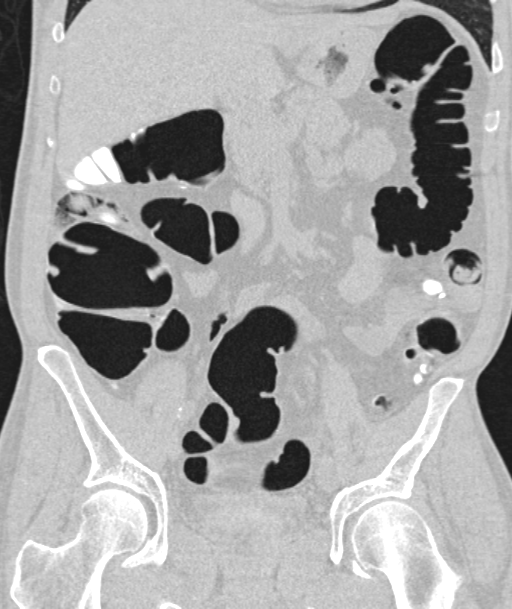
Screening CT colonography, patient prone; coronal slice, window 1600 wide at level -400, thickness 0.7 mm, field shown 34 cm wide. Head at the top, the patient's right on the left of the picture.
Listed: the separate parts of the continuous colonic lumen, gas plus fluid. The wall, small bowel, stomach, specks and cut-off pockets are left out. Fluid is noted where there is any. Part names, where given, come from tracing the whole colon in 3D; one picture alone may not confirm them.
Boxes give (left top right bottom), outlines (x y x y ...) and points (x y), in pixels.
12 separate pieces of colon lumen.
Cecum-ascending junction, on the patient's right, at (48 223 171 307): 4.0 cm wide. Cecum, on the patient's right, at outline (69 311 147 323 150 344 142 348 144 356 129 373 116 379 107 377 87 362 78 346 59 326 60 313): 3.7 cm wide. Hepatic flexure running into the ascending colon, on the patient's right, at outline (101 147 105 147 108 150 119 173 120 180 108 180 105 183 83 183 79 189 68 186 69 181 76 180 74 174 75 167 82 159 89 158 95 150): 2.0 cm wide, filled with fluid, tagged bright, near 900 HU. Transverse colon running into the hepatic flexure, on the patient's right, at (112 109 224 183): 4.1 cm wide, almost all gas. Transverse colon, on the patient's right, at outline (156 199 185 199 183 205 197 205 204 211 209 237 208 262 200 262 159 239 155 232 162 224 161 219 152 227 143 221 143 208): 3.0 cm wide. Sigmoid colon, near the midline, at outline (261 307 276 308 286 314 294 323 295 333 286 350 284 345 279 345 277 351 272 347 265 349 273 357 276 373 272 391 264 389 258 395 273 398 278 409 276 426 265 438 243 441 238 433 240 418 213 388 208 375 213 354 225 334 250 311): 4.0 cm wide. Transverse colon, near the midline, at (212 211 237 253): 1.6 cm wide. Descending colon near the left colic (splenic) flexure, on the patient's left, at (371 79 384 90): 0.8 cm wide. Transverse colon near the left colic (splenic) flexure, on the patient's left, at outline (459 46 466 50 468 60 462 63 470 67 469 84 445 88 460 98 433 102 463 108 460 117 435 122 462 123 466 129 466 142 450 146 468 149 469 165 462 166 467 171 455 175 469 179 471 201 447 244 421 254 410 240 411 254 402 256 396 244 392 250 378 244 372 208 385 187 397 193 409 188 416 206 426 207 429 200 413 174 413 114 420 91): 3.0 cm wide. Left colic (splenic) flexure, on the patient's left, at outline (417 15 438 21 453 43 443 49 433 63 428 61 423 64 420 68 422 75 417 79 403 78 392 72 382 76 375 63 377 50 397 24): 3.1 cm wide. Sigmoid colon near the descending colon, on the patient's left, at (418 319 458 353): 1.9 cm wide. Descending colon, on the patient's left, at (423 281 443 297): 0.9 cm wide, filled with fluid, tagged bright, near 1030 HU.